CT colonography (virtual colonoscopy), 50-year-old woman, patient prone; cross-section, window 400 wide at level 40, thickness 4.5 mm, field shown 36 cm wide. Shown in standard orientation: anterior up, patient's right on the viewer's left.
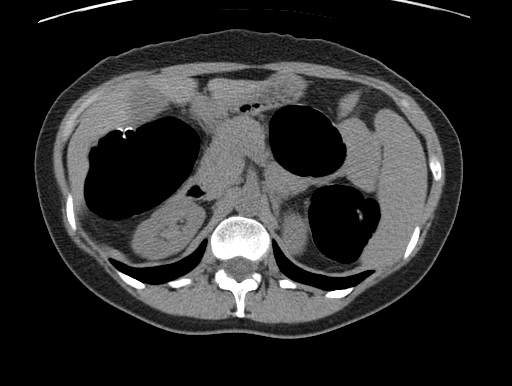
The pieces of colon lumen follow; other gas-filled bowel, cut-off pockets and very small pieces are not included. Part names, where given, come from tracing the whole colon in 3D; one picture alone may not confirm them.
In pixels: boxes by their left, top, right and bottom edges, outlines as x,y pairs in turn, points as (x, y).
The slice lies about 11 cm above the iliac crests. The open lumen of the colon shows in 4 places.
1. Hepatic flexure, on the patient's right: (l=86, t=120, r=197, b=217); 5.1 cm wide; gas only.
2. Splenic flexure running into the transverse colon, on the patient's left: (l=271, t=107, r=343, b=175); 4.2 cm wide; no fluid.
3. Descending colon near the splenic flexure, on the patient's left: (l=310, t=186, r=370, b=261); 3.2 cm wide; no fluid.
4. Descending colon, on the patient's left: (l=364, t=201, r=377, b=228); 0.8 cm wide; filled with gas.
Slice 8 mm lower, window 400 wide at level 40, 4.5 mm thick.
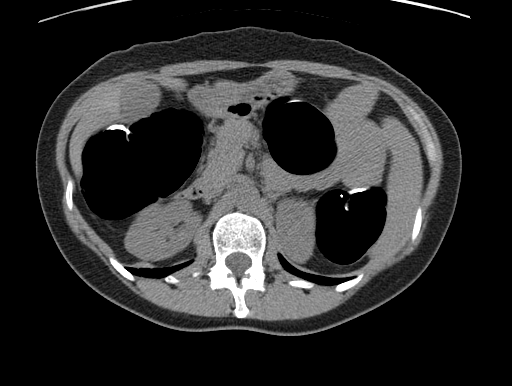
Colon lumen: 3 pieces.
1. Hepatic flexure, on the patient's right: (l=83, t=111, r=200, b=218); 4.9 cm wide; gas-filled; some tagged residue lies along the wall.
2. Splenic flexure running into the transverse colon, on the patient's left: (l=265, t=103, r=332, b=173); 4.2 cm wide; no fluid.
3. Descending colon near the splenic flexure, on the patient's left: (l=317, t=191, r=384, b=262); 3.5 cm wide; gas-filled; some tagged residue lies along the wall.
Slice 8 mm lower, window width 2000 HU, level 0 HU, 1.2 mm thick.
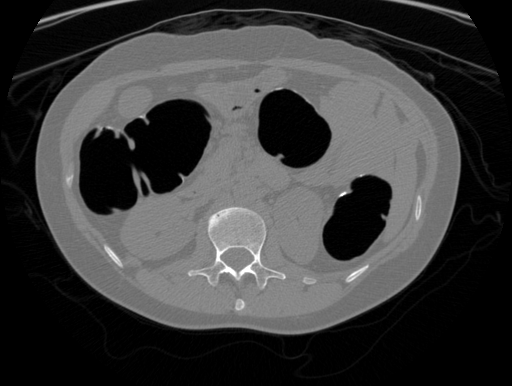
3 separate pieces of colon lumen.
1. Hepatic flexure, on the patient's right: outline (173,100,200,105,210,126,194,167,186,175,178,172,181,182,169,191,156,192,146,173,131,164,136,189,134,203,124,209,112,206,108,213,92,210,80,190,80,151,84,139,93,130,93,139,110,130,115,139,124,137,132,151,135,140,125,127,136,119,148,125,147,114); 4.2 cm wide; gas-filled, no fluid.
2. Transverse colon near the splenic flexure, on the patient's left: (l=259, t=89, r=330, b=167); 4.0 cm wide; gas only.
3. Descending colon, on the patient's left: (l=323, t=176, r=390, b=259); 3.4 cm wide; gas, with bright residue at its wall.